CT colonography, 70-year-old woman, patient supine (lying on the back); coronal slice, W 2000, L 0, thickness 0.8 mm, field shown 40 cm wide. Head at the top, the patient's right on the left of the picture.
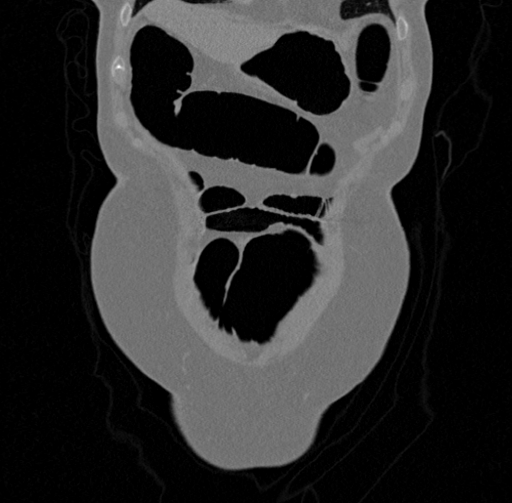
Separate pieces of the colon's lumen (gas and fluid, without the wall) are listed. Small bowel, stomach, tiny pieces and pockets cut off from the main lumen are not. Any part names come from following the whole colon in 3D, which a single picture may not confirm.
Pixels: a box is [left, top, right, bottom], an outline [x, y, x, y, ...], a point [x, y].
4 separate pieces of colon lumen.
| Part | Side | Place | Width | Content |
| --- | --- | --- | --- | --- |
| colonic loop | across the midline | outline [147, 26, 177, 40, 192, 58, 191, 71, 185, 73, 190, 83, 184, 90, 177, 88, 175, 91, 180, 95, 172, 100, 175, 117, 183, 98, 196, 91, 238, 93, 274, 104, 295, 114, 297, 122, 300, 118, 308, 121, 317, 132, 317, 142, 304, 168, 288, 172, 237, 157, 205, 155, 193, 148, 163, 142, 152, 134, 136, 115, 131, 100, 131, 47, 137, 33] | 5.1 cm | gas-filled, no fluid |
| colonic loop | across the midline | [194, 230, 315, 342] | 5.4 cm | gas only |
| colonic loop | on the patient's left | [310, 144, 334, 173] | 1.5 cm | gas only |
| colonic loop | on the patient's left | [356, 25, 389, 90] | 2.5 cm | no fluid |